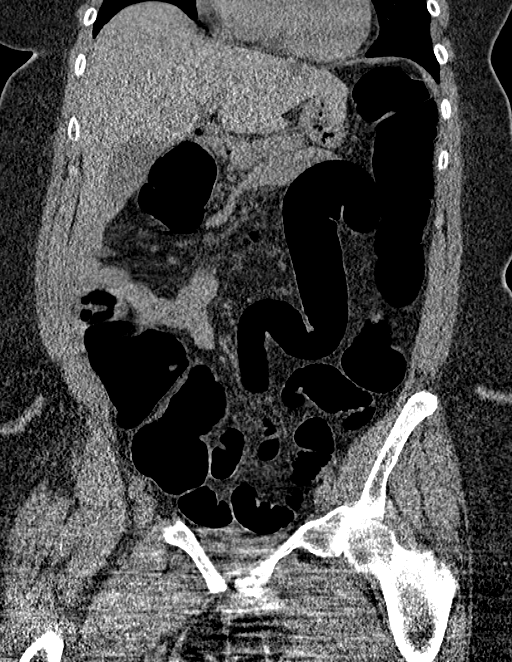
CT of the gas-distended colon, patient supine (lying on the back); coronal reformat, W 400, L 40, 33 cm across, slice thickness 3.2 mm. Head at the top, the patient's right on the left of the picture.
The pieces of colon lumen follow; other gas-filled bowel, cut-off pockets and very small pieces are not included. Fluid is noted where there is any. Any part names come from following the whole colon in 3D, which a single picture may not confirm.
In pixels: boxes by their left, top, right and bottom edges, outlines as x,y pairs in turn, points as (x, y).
Colon lumen: 8 pieces.
1. Loop of colon, on the patient's right: outline (111,324,121,324,124,327,122,331,110,334,108,337,105,339,104,338,99,343,96,342,88,348,86,343,86,334,88,330,98,327,104,327,105,325); 0.9 cm wide.
2. Loop of colon, on the patient's right: outline (147,332,168,335,182,348,182,356,166,363,170,376,184,368,147,414,127,427,119,419,125,413,118,409,90,357,113,344,139,340); 4.0 cm wide.
3. Loop of colon, on the patient's right: outline (194,369,205,369,220,388,221,407,216,419,195,436,206,450,203,479,175,493,138,468,133,443,142,428,158,424); 3.8 cm wide.
4. Loop of colon, on the patient's right: (l=139, t=148, r=215, b=231); 3.6 cm wide.
5. Loop of colon, on the patient's right: (l=212, t=450, r=231, b=476); 1.2 cm wide; almost all gas.
6. Loop of colon, on the patient's left: outline (327,162,346,162,360,168,374,185,378,205,374,220,363,229,355,228,345,219,343,202,337,218,325,216,334,224,340,254,345,288,343,331,329,352,301,357,288,352,269,329,264,329,260,340,263,383,254,387,242,370,239,333,249,308,261,301,283,303,299,315,307,335,316,331,306,313,286,235,284,201,297,178); 3.1 cm wide.
7. Loop of colon, on the patient's left: outline (373,325,378,328,376,332,384,342,375,346,372,353,378,358,384,358,390,352,396,353,403,363,402,377,389,390,376,391,362,385,349,375,343,365,343,355,347,350,366,332,375,333,372,331); 2.1 cm wide.
8. Loop of colon, on the patient's left: outline (385,68,398,70,422,83,428,96,414,106,432,102,436,118,430,139,432,192,425,198,428,210,417,244,421,274,413,294,403,300,390,297,378,278,382,260,378,236,386,224,386,215,374,157,379,127,405,108,396,103,377,117,367,116,353,94,365,75); 3.5 cm wide.